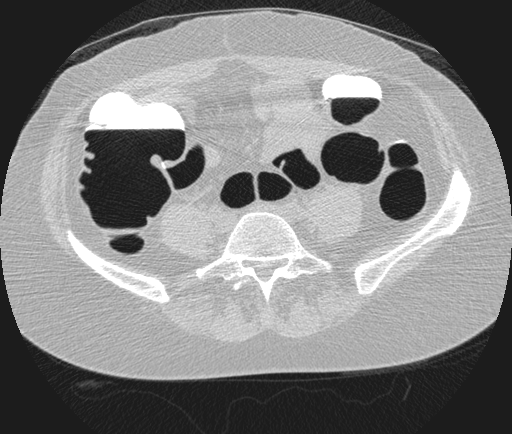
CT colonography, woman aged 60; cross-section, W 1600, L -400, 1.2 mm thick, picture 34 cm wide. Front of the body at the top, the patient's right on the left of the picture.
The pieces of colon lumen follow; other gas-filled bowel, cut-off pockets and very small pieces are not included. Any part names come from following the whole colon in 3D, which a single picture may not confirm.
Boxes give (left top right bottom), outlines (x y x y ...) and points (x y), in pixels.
Position: prone, as the fluid layers on the front side.
The slice lies about 1 cm below the top of the iliac crests. 5 separate pieces of colon lumen.
Stretch from the ascending colon to the cecum, on the patient's right, at (80 92 184 227): 4.8 cm wide, about 25% fluid, tagged (1080 HU), up to 27 mm deep, fluid at (87 92 182 131). Ascending colon, on the patient's right, at (110 235 142 252): 1.2 cm wide, no fluid. Transverse colon, on the patient's left, at (321 133 383 182): 3.2 cm wide, gas only. Transverse colon, on the patient's left, at (331 75 380 124): 2.8 cm wide, 55% of it is fluid, tagged (1220 HU), up to 18 mm deep, fluid at (331 75 380 100). Sigmoid-descending junction, on the patient's left, at (380 144 424 219): 2.8 cm wide, filled with gas.